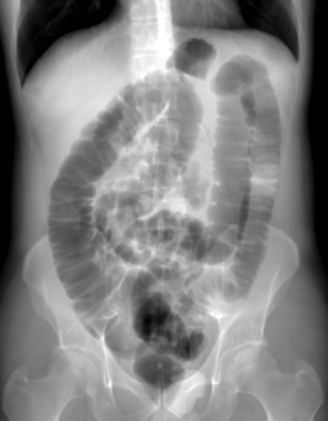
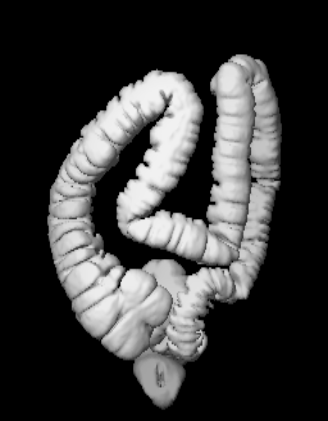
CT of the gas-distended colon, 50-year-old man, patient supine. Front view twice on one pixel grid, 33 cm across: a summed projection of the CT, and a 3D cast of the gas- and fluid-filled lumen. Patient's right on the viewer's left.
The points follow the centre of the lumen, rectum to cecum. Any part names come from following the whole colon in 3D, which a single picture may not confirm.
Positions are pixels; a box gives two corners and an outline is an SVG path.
Rectum: (x=169, y=399), (x=158, y=370), (x=173, y=348), (x=173, y=330).
Upper rectum or lowest sigmoid colon: (x=173, y=330), (x=145, y=325), (x=153, y=309).
Sigmoid colon: (x=153, y=309), (x=147, y=278), (x=173, y=284), (x=165, y=316), (x=155, y=340), (x=183, y=338), (x=192, y=349), (x=187, y=342), (x=191, y=306), (x=215, y=281), (x=229, y=290).
Sigmoid-descending junction: (x=229, y=290), (x=248, y=266), (x=254, y=231), (x=256, y=212).
Descending colon: (x=256, y=212), (x=264, y=186), (x=266, y=156), (x=265, y=118), (x=259, y=90).
Splenic flexure: (x=259, y=90), (x=238, y=73), (x=228, y=89).
Transverse colon: (x=228, y=89), (x=234, y=127), (x=230, y=166), (x=231, y=204), (x=224, y=242), (x=202, y=245), (x=170, y=231), (x=133, y=226), (x=144, y=191), (x=168, y=159), (x=183, y=122), (x=171, y=89).
Right colic (hepatic) flexure: (x=171, y=89), (x=138, y=107), (x=108, y=134).
Ascending colon: (x=108, y=134), (x=89, y=162), (x=71, y=191), (x=70, y=230), (x=76, y=257).
Upper cecum or lowest ascending colon: (x=76, y=257), (x=94, y=287).
Cecum: (x=94, y=287), (x=125, y=305), (x=134, y=304).
The colon measures 164 cm along its middle. It holds 1,620 mL of gas and 80 mL of fluid. Most fluid lies in the descending colon (30 mL). Widest in the cecum, 4.4 cm. Above the top of the iliac crests, the splenic flexure rises 15 cm and the hepatic flexure 10 cm. The transverse colon dips 3 cm below the top of the iliac crests.